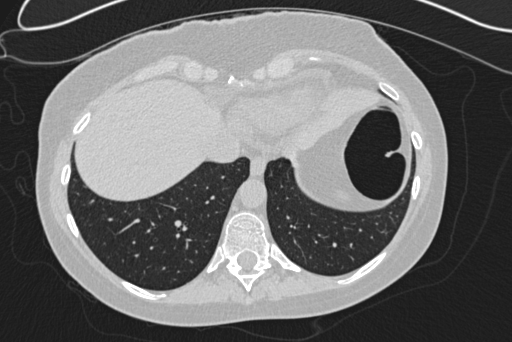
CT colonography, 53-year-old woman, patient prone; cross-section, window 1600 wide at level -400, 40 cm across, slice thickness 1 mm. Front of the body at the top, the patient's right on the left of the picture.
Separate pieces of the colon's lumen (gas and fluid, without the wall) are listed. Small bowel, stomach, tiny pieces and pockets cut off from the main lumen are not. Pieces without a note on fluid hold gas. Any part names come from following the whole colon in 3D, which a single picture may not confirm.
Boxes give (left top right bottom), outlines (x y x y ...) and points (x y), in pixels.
Level: about 19 cm above the top of the iliac crests. One piece of colon lumen.
| Part | Side | Place | Width |
| --- | --- | --- | --- |
| left colic (splenic) flexure | on the patient's left | (345 110 404 199) | 3.4 cm |
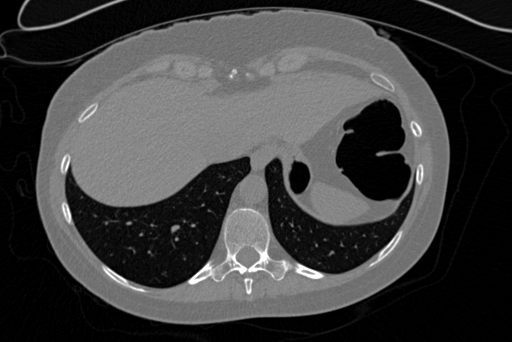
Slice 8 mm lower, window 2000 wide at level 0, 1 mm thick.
The open lumen of the colon shows in one place.
| Part | Side | Place | Width |
| --- | --- | --- | --- |
| descending colon running into the left colic (splenic) flexure | on the patient's left | (336 100 410 200) | 3.5 cm |
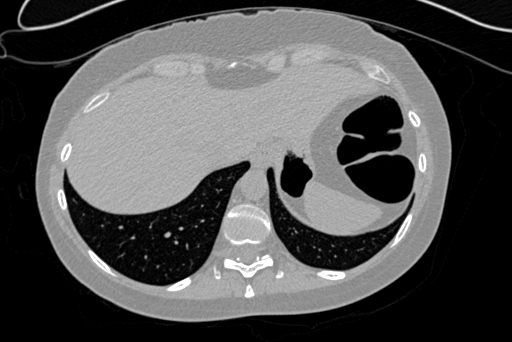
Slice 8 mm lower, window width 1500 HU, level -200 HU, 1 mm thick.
Colon lumen: 2 pieces.
| Part | Side | Place | Width |
| --- | --- | --- | --- |
| left colic (splenic) flexure running into the transverse colon | on the patient's left | outline (381 96 393 99 399 108 401 126 386 131 387 134 398 134 398 146 391 150 369 151 342 164 337 152 343 138 365 138 360 133 345 131 345 119) | 2.7 cm |
| descending colon running into the left colic (splenic) flexure | on the patient's left | (345 155 413 202) | 3.6 cm |